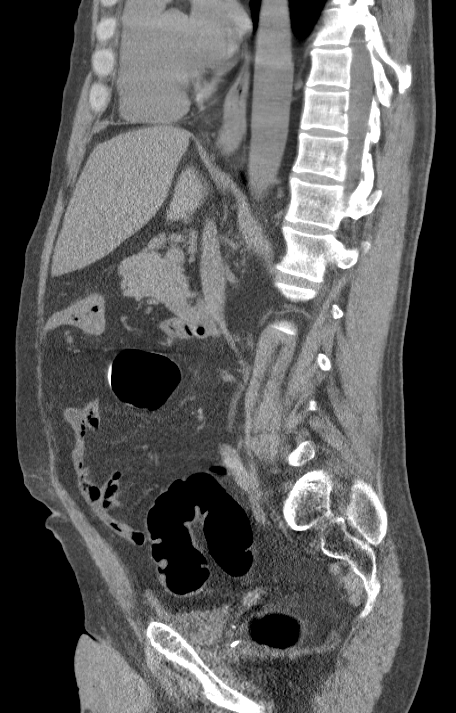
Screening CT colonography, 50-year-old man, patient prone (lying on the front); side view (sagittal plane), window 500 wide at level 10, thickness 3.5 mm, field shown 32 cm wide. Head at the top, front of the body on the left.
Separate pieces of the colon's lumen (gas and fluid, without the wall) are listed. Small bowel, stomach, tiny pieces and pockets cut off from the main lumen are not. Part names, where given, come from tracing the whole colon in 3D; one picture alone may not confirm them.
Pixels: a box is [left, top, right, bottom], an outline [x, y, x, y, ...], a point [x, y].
The plane lies 2 cm right of the midline. 3 separate pieces of colon lumen.
Transverse colon at [112, 351, 178, 407]: 3.4 cm wide, gas-filled; some tagged residue lies along the wall. Sigmoid colon at outline [196, 475, 210, 477, 246, 518, 250, 541, 241, 554, 249, 555, 249, 564, 243, 572, 231, 573, 217, 561, 205, 533, 210, 509, 202, 510, 194, 504, 193, 514, 181, 525, 189, 545, 203, 558, 198, 568, 207, 575, 199, 586, 181, 592, 168, 583, 166, 569, 170, 558, 157, 559, 153, 555, 154, 546, 164, 540, 159, 535, 152, 537, 149, 514, 158, 504, 157, 499, 175, 482, 186, 483]: 3.0 cm wide, no fluid. Rectum at [258, 617, 294, 645]: 1.8 cm wide, gas only.